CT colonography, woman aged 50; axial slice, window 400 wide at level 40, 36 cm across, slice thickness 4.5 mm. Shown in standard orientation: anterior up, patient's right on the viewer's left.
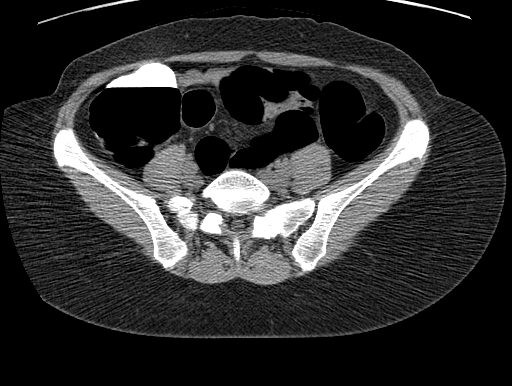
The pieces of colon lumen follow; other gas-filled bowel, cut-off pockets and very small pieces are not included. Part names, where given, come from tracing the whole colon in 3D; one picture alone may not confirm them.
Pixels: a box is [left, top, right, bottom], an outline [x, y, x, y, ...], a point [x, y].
Position: prone, as the fluid layers on the front side.
Height: about 3 cm below the iliac crests. The open lumen of the colon shows in 4 places.
Cecum, on the patient's right, at [91, 64, 179, 145]: 4.0 cm wide, about 25% fluid, contrast-tagged, about 890 HU, up to 18 mm deep, fluid at [106, 64, 175, 89]. Cecum, on the patient's right, at [117, 150, 149, 165]: 1.1 cm wide, filled with gas. Loop of colon, on the patient's right, at [183, 91, 213, 125]: 2.1 cm wide, gas only. Sigmoid-descending junction, on the patient's left, at [320, 83, 383, 159]: 2.8 cm wide, gas only.